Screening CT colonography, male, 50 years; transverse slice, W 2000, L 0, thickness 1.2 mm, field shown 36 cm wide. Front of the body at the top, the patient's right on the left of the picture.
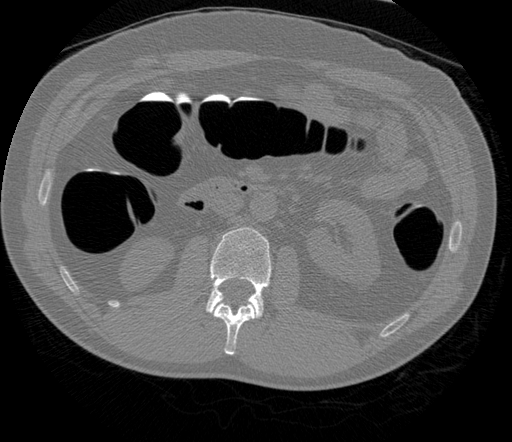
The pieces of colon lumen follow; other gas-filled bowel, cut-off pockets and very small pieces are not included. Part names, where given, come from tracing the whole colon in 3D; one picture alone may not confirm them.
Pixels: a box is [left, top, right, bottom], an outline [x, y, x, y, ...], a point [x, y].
Patient prone: fluid settles along the anterior wall.
Level: about 8 cm above the top of the iliac crests. Colon lumen: 5 pieces.
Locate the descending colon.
On the patient's left, [394, 207, 442, 269], 3.2 cm wide, gas only.
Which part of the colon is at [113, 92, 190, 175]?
Transverse colon, 3.8 cm wide, 10% of it is fluid, contrast-tagged, about 1150 HU, up to 8 mm deep, fluid at [141, 92, 189, 103].
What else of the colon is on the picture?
Ascending colon, on the patient's right, [62, 168, 154, 252], 4.5 cm wide, a little fluid, tagged (390 HU), up to 4 mm deep, fluid at [84, 168, 100, 172].
Transverse colon, near the midline, [199, 94, 323, 158], 4.3 cm wide, about 5% fluid, tagged (960 HU), fluid at [203, 94, 262, 107].
Transverse colon, on the patient's left, [326, 128, 346, 153], 1.4 cm wide, gas-filled, no fluid.